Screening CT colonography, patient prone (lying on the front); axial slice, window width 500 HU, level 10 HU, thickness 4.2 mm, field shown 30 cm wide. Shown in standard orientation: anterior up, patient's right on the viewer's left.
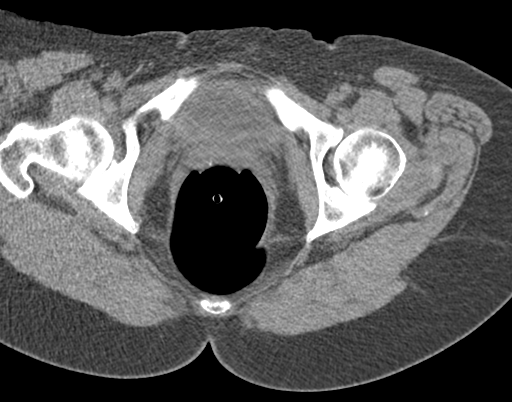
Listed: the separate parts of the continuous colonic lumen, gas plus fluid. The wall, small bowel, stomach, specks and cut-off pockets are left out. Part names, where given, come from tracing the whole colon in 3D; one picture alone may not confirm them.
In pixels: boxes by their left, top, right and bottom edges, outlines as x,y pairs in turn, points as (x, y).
Level: about 14 cm below the iliac crests. One piece of colon lumen.
1. Rectum: (l=174, t=170, r=265, b=291); 5.0 cm wide; gas-filled, no fluid.